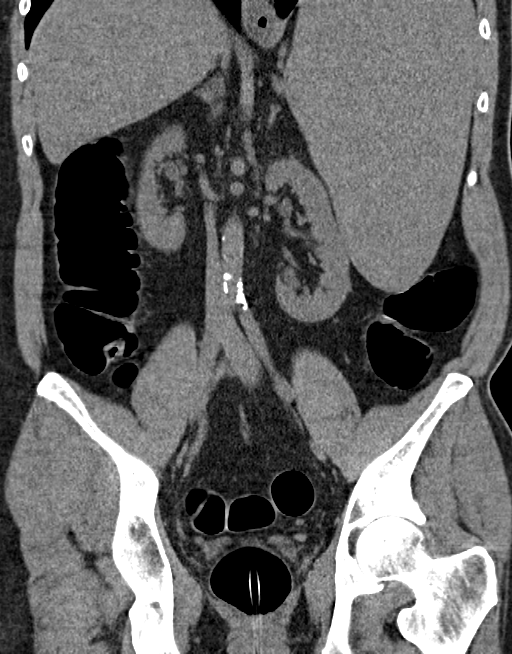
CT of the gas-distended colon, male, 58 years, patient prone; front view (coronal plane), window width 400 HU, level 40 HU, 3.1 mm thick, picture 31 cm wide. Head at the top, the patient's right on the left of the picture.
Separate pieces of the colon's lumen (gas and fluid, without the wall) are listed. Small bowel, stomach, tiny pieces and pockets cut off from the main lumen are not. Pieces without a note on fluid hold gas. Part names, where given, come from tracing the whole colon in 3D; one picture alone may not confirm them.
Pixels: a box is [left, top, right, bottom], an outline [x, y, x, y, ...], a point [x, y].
The open lumen of the colon shows in 9 places.
1. Loop of colon, on the patient's right: [56, 147, 137, 315]; 4.0 cm wide.
2. Loop of colon, on the patient's right: outline [64, 305, 122, 326, 123, 332, 99, 347, 97, 353, 103, 359, 103, 366, 99, 371, 89, 372, 80, 368, 66, 350, 57, 324, 57, 308]; 2.5 cm wide.
3. Loop of colon, on the patient's right: [188, 493, 202, 509]; 0.5 cm wide.
4. Loop of colon, on the patient's right: [197, 497, 223, 532]; 1.4 cm wide.
5. Rectum, near the midline: outline [245, 550, 261, 551, 277, 559, 287, 572, 289, 589, 272, 609, 262, 612, 261, 577, 254, 560, 249, 561, 246, 576, 250, 612, 219, 596, 213, 588, 212, 577, 218, 566, 234, 553]; 2.1 cm wide.
6. Loop of colon, near the midline: [229, 497, 272, 529]; 1.7 cm wide.
7. Loop of colon, near the midline: [273, 471, 312, 514]; 2.3 cm wide.
8. Loop of colon, on the patient's left: [369, 326, 427, 386]; 2.7 cm wide.
9. Loop of colon, on the patient's left: [386, 269, 472, 328]; 2.7 cm wide.